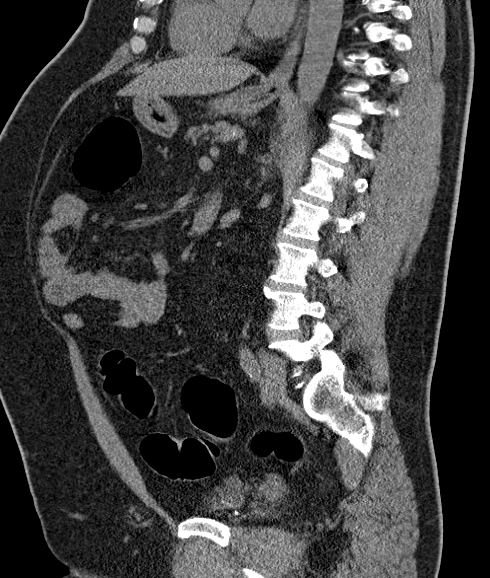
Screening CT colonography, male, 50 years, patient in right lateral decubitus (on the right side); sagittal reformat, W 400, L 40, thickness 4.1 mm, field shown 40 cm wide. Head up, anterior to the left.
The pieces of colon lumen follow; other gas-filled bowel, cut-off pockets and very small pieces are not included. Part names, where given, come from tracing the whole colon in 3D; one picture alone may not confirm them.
Pixels: a box is [left, top, right, bottom], an outline [x, y, x, y, ...], a point [x, y].
The plane lies 2 cm left of the midline. The open lumen of the colon shows in 6 places.
Transverse colon at [74, 118, 140, 186]: 4.1 cm wide, gas only. Sigmoid colon at [102, 351, 120, 369]: 0.9 cm wide, no fluid. Sigmoid colon at outline [125, 360, 133, 361, 133, 375, 146, 384, 152, 395, 152, 403, 144, 416, 139, 416, 125, 404, 123, 393, 110, 393, 105, 389, 108, 372]: 2.2 cm wide, no fluid. Sigmoid colon at [141, 434, 214, 477]: 2.5 cm wide, filled with gas. Sigmoid colon at [184, 378, 235, 436]: 3.1 cm wide, filled with gas. Upper rectum or lowest sigmoid colon at [259, 435, 298, 458]: 1.7 cm wide, no fluid.